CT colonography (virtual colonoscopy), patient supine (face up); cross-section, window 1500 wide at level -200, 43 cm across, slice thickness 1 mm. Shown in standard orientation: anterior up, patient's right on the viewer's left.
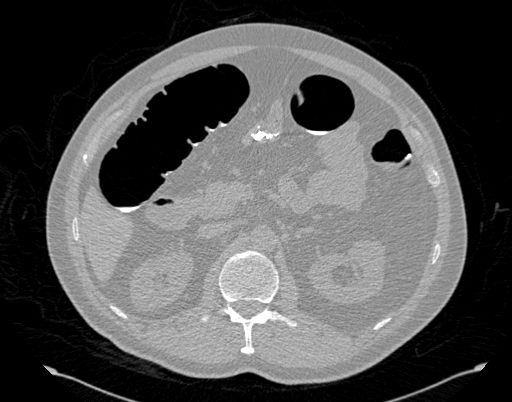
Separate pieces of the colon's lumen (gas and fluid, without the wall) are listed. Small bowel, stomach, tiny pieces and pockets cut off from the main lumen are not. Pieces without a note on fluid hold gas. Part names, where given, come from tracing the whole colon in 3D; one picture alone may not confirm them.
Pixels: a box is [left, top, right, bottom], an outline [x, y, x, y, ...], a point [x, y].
Height: about 13 cm above the iliac crests. 3 separate pieces of colon lumen.
1. Transverse colon running into the hepatic flexure, on the patient's right: outline [222, 64, 235, 67, 247, 81, 248, 94, 237, 111, 226, 122, 218, 120, 215, 127, 204, 125, 207, 134, 201, 140, 193, 142, 187, 137, 191, 147, 188, 154, 178, 166, 159, 174, 164, 180, 137, 208, 126, 212, 117, 209, 100, 186, 105, 155, 118, 147, 118, 140, 131, 123, 136, 126, 139, 118, 147, 121, 143, 114, 149, 109, 147, 104, 159, 92, 165, 96, 165, 86]; 4.8 cm wide; a little fluid, tagged (880 HU), up to 6 mm deep, fluid at [116, 206, 137, 212].
2. Transverse colon, on the patient's left: [291, 75, 353, 134]; 4.0 cm wide; a little fluid, contrast-tagged, about 1000 HU, up to 4 mm deep, fluid at [308, 130, 328, 134].
3. Descending colon, on the patient's left: [372, 130, 410, 161]; 2.2 cm wide.